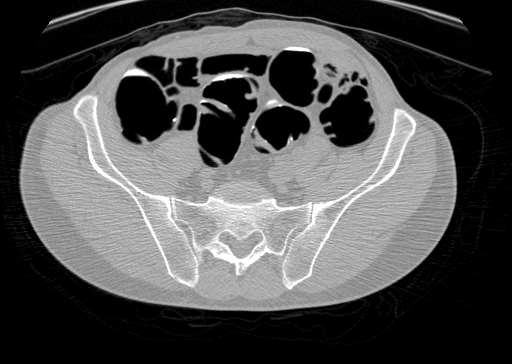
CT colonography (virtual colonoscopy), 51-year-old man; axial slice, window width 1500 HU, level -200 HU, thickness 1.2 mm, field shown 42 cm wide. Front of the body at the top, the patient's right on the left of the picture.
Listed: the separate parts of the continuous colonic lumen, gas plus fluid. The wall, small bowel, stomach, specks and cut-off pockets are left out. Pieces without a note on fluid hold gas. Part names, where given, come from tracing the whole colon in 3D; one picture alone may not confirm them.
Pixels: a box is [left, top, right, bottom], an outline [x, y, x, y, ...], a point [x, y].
Patient prone (lying on the front): fluid settles along the front wall.
The slice lies about 7 cm below the iliac crests. Colon lumen: 7 pieces.
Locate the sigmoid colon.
Near the midline, outline [227, 74, 242, 75, 250, 89, 243, 96, 246, 100, 255, 99, 256, 106, 248, 113, 241, 127, 239, 144, 232, 158, 225, 163, 199, 143, 198, 132, 201, 115, 219, 116, 202, 103, 208, 103, 235, 118, 236, 115, 226, 103, 203, 95, 215, 77], 3.2 cm wide, fluid fills about 5%, tagged (890 HU), up to 7 mm deep, fluid at [214, 74, 242, 81]; on the patient's right, [200, 151, 215, 166], 0.6 cm wide; on the patient's left, outline [272, 100, 280, 103, 282, 107, 289, 107, 301, 112, 307, 118, 309, 124, 307, 131, 300, 132, 295, 139, 289, 133, 285, 144, 278, 149, 261, 135, 256, 126, 256, 121, 260, 115, 274, 108, 273, 105, 268, 104], 2.7 cm wide, about 5% fluid, tagged bright, near 390 HU, up to 7 mm deep, fluid at [268, 100, 281, 107]; on the patient's left, [270, 47, 316, 106], 3.5 cm wide, 5% of it is fluid, tagged bright, near 950 HU, up to 5 mm deep, fluid at [288, 47, 310, 52]; on the patient's left, [318, 85, 331, 102], 0.9 cm wide.
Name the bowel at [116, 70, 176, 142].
Cecum, 3.9 cm wide, 5% of it is fluid, contrast-tagged, about 660 HU, up to 7 mm deep, fluid at [123, 70, 145, 77].
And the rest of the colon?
Junction of the sigmoid and descending colon, on the patient's left, [320, 86, 373, 146], 3.2 cm wide.
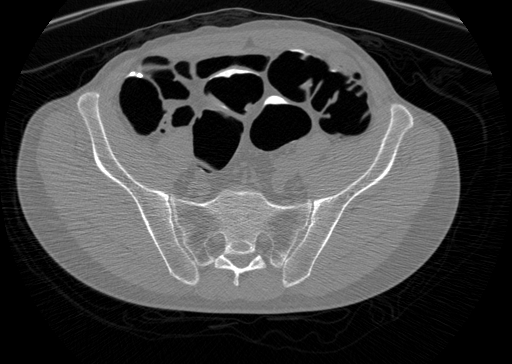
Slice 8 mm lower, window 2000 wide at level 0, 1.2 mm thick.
5 separate pieces of colon lumen.
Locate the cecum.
On the patient's right, [120, 72, 164, 134], 3.1 cm wide, fluid fills about 5%, tagged bright, near 1280 HU, up to 6 mm deep, fluid at [126, 72, 143, 78].
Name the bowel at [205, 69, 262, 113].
Sigmoid colon, 3.0 cm wide, 10% of it is fluid, tagged bright, near 960 HU, up to 7 mm deep, fluid at [215, 69, 248, 77].
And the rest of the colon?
Sigmoid colon, on the patient's right, [193, 110, 242, 169], 3.5 cm wide.
Sigmoid colon, near the midline, [250, 96, 310, 150], 3.3 cm wide, 10% of it is fluid, tagged bright, near 1120 HU, up to 9 mm deep, fluid at [264, 96, 287, 106].
Sigmoid colon near the descending colon, on the patient's left, outline [293, 49, 302, 51, 298, 57, 301, 60, 310, 56, 316, 58, 325, 63, 329, 72, 345, 77, 345, 84, 353, 82, 345, 88, 346, 91, 360, 86, 354, 94, 357, 97, 366, 94, 367, 108, 359, 122, 369, 116, 361, 132, 330, 133, 321, 127, 320, 120, 331, 117, 329, 112, 324, 112, 337, 101, 340, 92, 336, 89, 320, 110, 315, 109, 311, 102, 324, 81, 322, 78, 311, 93, 312, 77, 297, 86, 303, 91, 302, 101, 287, 97, 270, 82, 268, 71, 272, 62], 2.8 cm wide, gas, with bright residue at its wall.
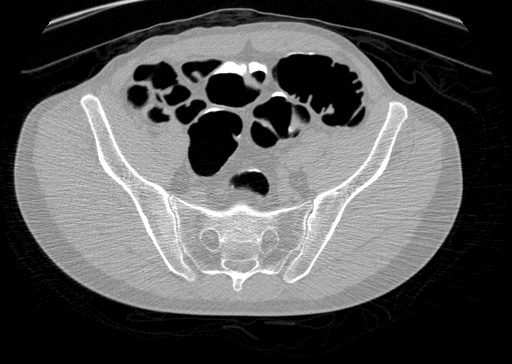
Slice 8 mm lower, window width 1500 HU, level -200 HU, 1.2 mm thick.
Colon lumen: 8 pieces.
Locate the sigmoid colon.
On the patient's right, [188, 111, 241, 175], 3.4 cm wide, gas-filled; some tagged residue lies along the wall; near the midline, [206, 62, 266, 106], 2.9 cm wide, fluid fills about 25%, contrast-tagged, about 1060 HU, up to 12 mm deep, fluid at [215, 62, 266, 76]; near the midline, outline [254, 122, 269, 130, 277, 138, 272, 145, 262, 146, 259, 145, 253, 139, 251, 127], 1.5 cm wide; near the midline, outline [274, 97, 282, 97, 291, 105, 286, 137, 280, 136, 267, 118, 255, 116, 253, 112, 256, 107, 266, 103], 2.0 cm wide, gas-filled; some tagged residue lies along the wall; on the patient's left, outline [291, 55, 325, 56, 331, 60, 331, 67, 336, 63, 355, 73, 351, 83, 360, 82, 360, 87, 354, 91, 362, 94, 347, 122, 363, 108, 361, 119, 353, 125, 347, 122, 327, 124, 322, 118, 335, 112, 332, 103, 322, 106, 317, 112, 310, 103, 311, 93, 303, 102, 296, 93, 290, 94, 283, 89, 277, 72, 273, 70, 281, 59], 3.3 cm wide, gas-filled; some tagged residue lies along the wall; on the patient's left, [295, 105, 309, 120], 0.7 cm wide.
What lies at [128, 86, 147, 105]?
Cecum, 1.4 cm wide.
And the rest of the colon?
Upper rectum or lowest sigmoid colon, near the midline, outline [251, 168, 258, 169, 259, 173, 265, 178, 268, 185, 267, 191, 265, 193, 263, 194, 256, 190, 253, 190, 254, 189, 249, 186, 248, 183, 236, 185, 233, 181, 235, 177, 238, 177, 242, 174, 241, 170], 1.3 cm wide, fluid fills about 10%, tagged bright, near 210 HU, up to 5 mm deep, fluid at [241, 168, 257, 173].